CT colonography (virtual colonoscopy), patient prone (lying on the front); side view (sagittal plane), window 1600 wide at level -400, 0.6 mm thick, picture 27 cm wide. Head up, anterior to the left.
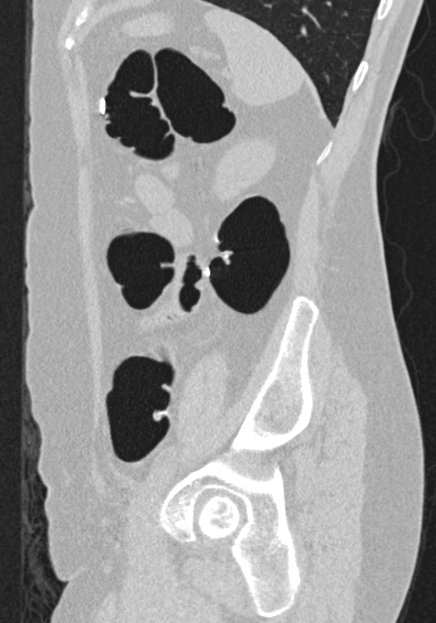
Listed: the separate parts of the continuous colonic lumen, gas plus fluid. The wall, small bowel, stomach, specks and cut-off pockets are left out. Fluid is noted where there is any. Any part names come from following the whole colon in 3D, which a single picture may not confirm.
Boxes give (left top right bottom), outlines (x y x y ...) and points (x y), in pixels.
The plane lies 8 cm left of the midline. The open lumen of the colon shows in 5 places.
Splenic flexure running into the transverse colon at outline (135 51 148 54 153 83 147 92 129 90 128 94 136 99 148 97 149 104 158 110 159 118 166 122 168 129 163 137 171 134 173 142 163 158 136 153 135 146 124 145 120 136 110 136 106 129 111 123 110 114 106 112 108 88 124 60): 2.7 cm wide, gas-filled; some tagged residue lies along the wall. Sigmoid colon near the descending colon at (107 357 172 461): 3.0 cm wide. Transverse colon at (108 233 173 309): 3.2 cm wide. Descending colon near the splenic flexure at outline (165 49 185 56 219 88 223 96 221 106 234 118 233 126 225 135 200 142 189 135 181 135 173 127 157 92 155 56): 3.5 cm wide. Descending colon at (206 197 289 312): 3.5 cm wide, gas-filled; some tagged residue lies along the wall.